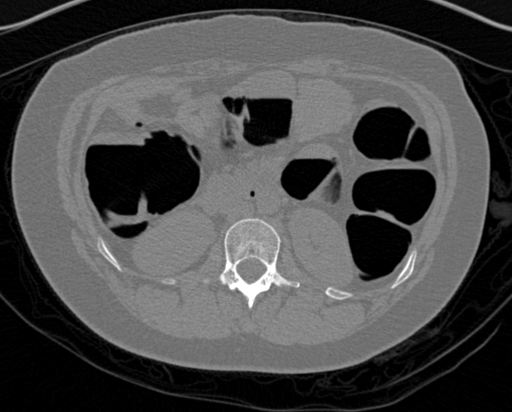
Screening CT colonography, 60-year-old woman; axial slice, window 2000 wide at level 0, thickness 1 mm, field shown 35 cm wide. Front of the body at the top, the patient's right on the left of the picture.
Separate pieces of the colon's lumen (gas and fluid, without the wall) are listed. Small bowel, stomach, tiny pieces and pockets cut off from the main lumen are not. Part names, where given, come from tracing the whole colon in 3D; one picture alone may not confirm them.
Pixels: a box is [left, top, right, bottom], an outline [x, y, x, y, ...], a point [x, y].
Patient prone (face down): fluid settles along the anterior wall.
Height: about 10 cm above the top of the iliac crests. Colon lumen: 8 pieces.
1. Colon, on the patient's right: [86, 131, 198, 216]; 4.4 cm wide; fluid fills about 10%, untagged (30 HU), up to 10 mm deep, fluid at [88, 132, 139, 146].
2. Colon, on the patient's right: outline [143, 222, 146, 222, 146, 225, 143, 230, 129, 237, 121, 236, 112, 230, 113, 228, 136, 225]; 0.8 cm wide; gas-filled, no fluid.
3. Colon, near the midline: outline [271, 70, 286, 71, 294, 81, 288, 129, 286, 135, 276, 137, 273, 142, 257, 145, 244, 136, 244, 123, 249, 123, 251, 119, 247, 102, 243, 99, 240, 111, 236, 113, 235, 107, 233, 105, 230, 111, 223, 99, 228, 98, 227, 93, 247, 79]; 3.2 cm wide; about 40% fluid, not tagged, about 40 HU, up to 21 mm deep, fluid at [227, 70, 294, 100].
4. Colon, on the patient's left: [281, 143, 333, 199]; 2.6 cm wide; about 30% fluid, untagged (50 HU), up to 13 mm deep, fluid at [291, 143, 332, 161].
5. Colon, on the patient's left: [346, 214, 410, 279]; 3.6 cm wide; gas-filled, no fluid.
6. Colon, on the patient's left: [353, 108, 413, 159]; 3.4 cm wide; filled with gas.
7. Colon, on the patient's left: [353, 170, 434, 224]; 3.4 cm wide; gas-filled, no fluid.
8. Colon, on the patient's left: [405, 128, 429, 160]; 1.4 cm wide; gas only.